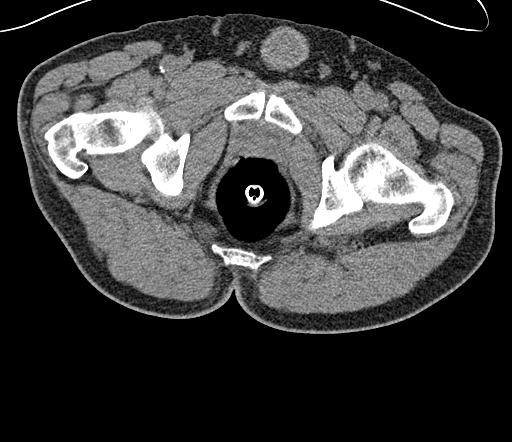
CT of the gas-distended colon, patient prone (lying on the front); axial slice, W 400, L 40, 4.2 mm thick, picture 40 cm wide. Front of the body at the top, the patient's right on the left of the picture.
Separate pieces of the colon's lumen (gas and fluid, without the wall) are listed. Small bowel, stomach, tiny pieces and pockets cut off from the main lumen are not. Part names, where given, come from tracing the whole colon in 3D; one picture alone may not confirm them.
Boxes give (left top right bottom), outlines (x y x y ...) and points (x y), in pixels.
The slice lies about 16 cm below the top of the iliac crests. Colon lumen: 2 pieces.
Rectum, near the midline, at outline (232 178 238 199 245 208 252 211 259 210 268 204 277 186 281 187 286 194 282 214 264 234 254 238 242 238 236 235 228 225 221 210 219 195 223 185): 2.2 cm wide, no fluid. Rectum, near the midline, at (237 160 276 194): 1.7 cm wide, gas, with bright residue at its wall.